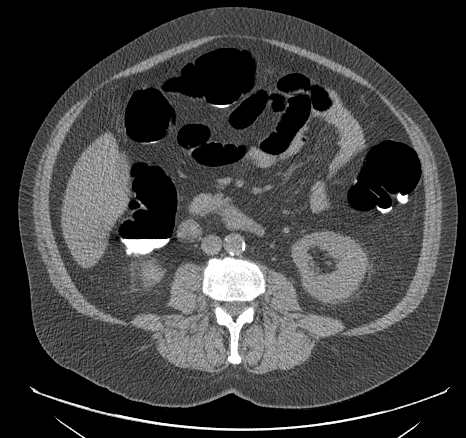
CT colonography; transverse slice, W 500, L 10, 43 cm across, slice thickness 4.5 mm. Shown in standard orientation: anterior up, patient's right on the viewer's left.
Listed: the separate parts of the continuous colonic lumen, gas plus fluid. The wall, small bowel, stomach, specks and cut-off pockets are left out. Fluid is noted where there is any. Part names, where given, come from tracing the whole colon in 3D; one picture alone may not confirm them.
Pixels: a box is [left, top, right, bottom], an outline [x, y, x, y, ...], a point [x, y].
Patient supine (lying on the back): fluid settles along the back wall.
Height: about 3 cm above the iliac crests. The open lumen of the colon shows in 5 places.
1. Hepatic flexure, on the patient's right: [124, 167, 175, 253]; 3.2 cm wide; fluid fills about 20%, contrast-tagged, about 1060 HU, up to 17 mm deep, fluid at [124, 236, 168, 253].
2. Transverse colon, on the patient's right: [126, 89, 168, 140]; 3.6 cm wide.
3. Transverse colon, near the midline: [182, 50, 252, 103]; 4.2 cm wide; gas-filled; some tagged residue lies along the wall.
4. Descending colon, on the patient's left: [350, 182, 375, 207]; 1.8 cm wide.
5. Descending colon, on the patient's left: outline [385, 142, 401, 144, 412, 150, 419, 165, 417, 180, 412, 188, 403, 194, 406, 189, 400, 185, 395, 185, 395, 190, 389, 191, 380, 181, 375, 181, 389, 198, 390, 204, 386, 207, 379, 205, 382, 197, 360, 178, 371, 150]; 3.9 cm wide; gas-filled; some tagged residue lies along the wall.